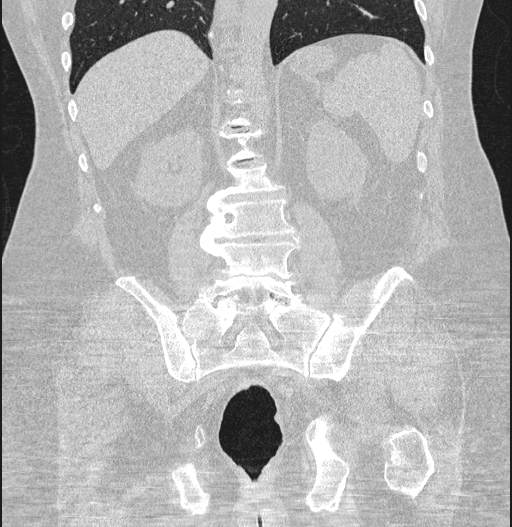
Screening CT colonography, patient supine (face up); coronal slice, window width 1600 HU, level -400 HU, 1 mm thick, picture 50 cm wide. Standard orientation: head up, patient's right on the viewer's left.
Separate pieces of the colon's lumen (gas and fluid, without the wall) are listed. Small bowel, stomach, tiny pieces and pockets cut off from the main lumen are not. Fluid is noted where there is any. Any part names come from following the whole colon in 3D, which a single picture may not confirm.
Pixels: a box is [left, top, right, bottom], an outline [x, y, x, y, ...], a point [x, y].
One piece of colon lumen.
1. Rectum, near the midline: [219, 386, 281, 478]; 5.6 cm wide; gas-filled; some tagged residue lies along the wall.